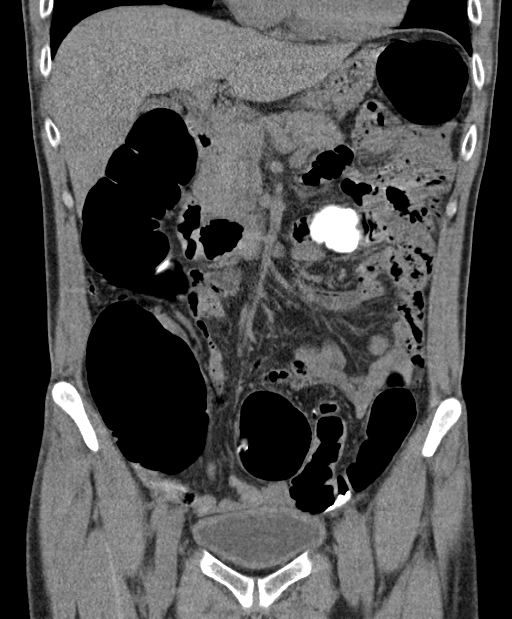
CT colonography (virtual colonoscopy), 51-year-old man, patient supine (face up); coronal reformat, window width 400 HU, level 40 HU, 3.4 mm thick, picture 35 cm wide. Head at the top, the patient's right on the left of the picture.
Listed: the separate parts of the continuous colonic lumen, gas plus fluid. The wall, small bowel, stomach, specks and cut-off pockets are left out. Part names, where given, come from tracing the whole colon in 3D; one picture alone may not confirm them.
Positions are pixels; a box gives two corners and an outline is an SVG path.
7 separate pieces of colon lumen.
Right colic (hepatic) flexure running into the ascending colon, on the patient's right, at outline M159 109L179 117L194 150L192 173L186 182H175L176 201L171 207H164L159 217H148L157 223L151 232L163 235L167 245L162 259L149 274L164 262L177 265L176 288L164 290L111 281L93 266L83 244L84 209L91 190L103 179L120 185L107 174L112 156L124 146L140 156L141 152L129 145L127 139L141 117Z: 4.7 cm wide, a trace of fluid. Cecum, on the patient's right, at x1=88 y1=303 x2=206 y2=471: 7.2 cm wide, no fluid. Sigmoid colon, near the midline, at x1=241 y1=393 x2=309 y2=478: 3.9 cm wide, no fluid. Sigmoid colon, on the patient's left, at outline M326 418H337L341 425L340 434L332 439V443L338 445L335 455L324 465L330 474L321 483L323 489L331 487L332 503L323 509L301 508L299 500L291 495V489L295 485L293 480L303 474L320 446L330 441L318 435L319 422Z: 1.9 cm wide, filled with gas. Transverse colon, on the patient's left, at x1=313 y1=210 x2=357 y2=249: 2.3 cm wide, fluid-filled, almost no gas, tagged bright, near 1130 HU. Sigmoid colon near the descending colon, on the patient's left, at outline M391 390L409 393L414 416L397 447L391 451L377 474L361 485L354 486L348 471L359 465L362 446L373 442L368 434L373 406L382 393Z: 2.8 cm wide, gas-filled, no fluid. Splenic flexure, on the patient's left, at x1=378 y1=41 x2=466 y2=122: 5.0 cm wide, gas-filled, no fluid.